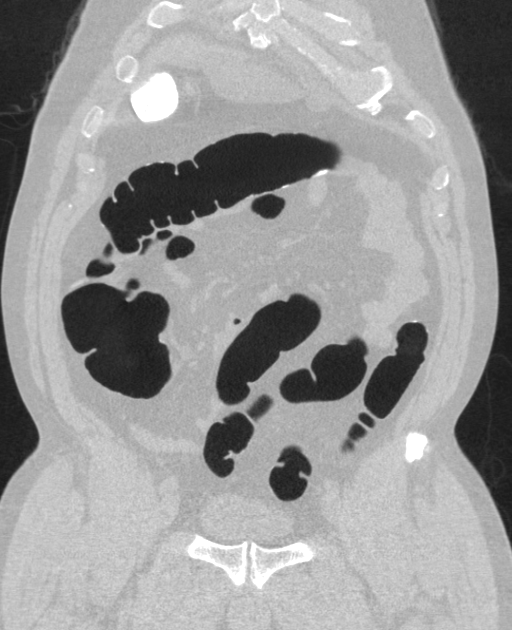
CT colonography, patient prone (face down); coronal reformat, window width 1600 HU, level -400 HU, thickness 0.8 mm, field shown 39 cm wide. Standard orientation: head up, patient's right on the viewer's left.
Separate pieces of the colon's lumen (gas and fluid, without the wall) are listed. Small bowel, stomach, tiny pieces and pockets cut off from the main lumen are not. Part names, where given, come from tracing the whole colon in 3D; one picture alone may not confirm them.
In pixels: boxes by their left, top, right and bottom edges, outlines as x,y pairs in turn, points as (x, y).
Colon lumen: 11 pieces.
1. Loop of colon, on the patient's right: (l=62, t=284, r=169, b=397); 5.0 cm wide; gas only.
2. Loop of colon, across the midline: outline (258,133,315,138,334,149,333,163,273,189,251,192,226,207,221,207,215,198,212,212,197,215,191,209,192,220,187,223,173,223,167,214,168,224,157,226,150,218,152,230,136,237,135,250,118,248,100,212,107,199,118,202,115,191,120,184,125,183,134,191,129,181,133,172,154,164,170,164,177,176,178,165,184,161,189,160,197,169,194,158,207,147,235,135); 4.5 cm wide; gas-filled; some tagged residue lies along the wall.
3. Loop of colon, on the patient's right: (l=132, t=73, r=180, b=120); 3.0 cm wide; fluid-filled, almost no gas, tagged bright, near 1240 HU.
4. Loop of colon, near the midline: outline (236,414,244,416,249,422,252,427,251,433,245,445,238,452,229,449,222,457,223,460,230,459,232,461,232,468,225,475,219,475,206,461,205,446,208,433,215,423,225,424,225,419); 2.1 cm wide; no fluid.
5. Loop of colon, near the midline: outline (294,295,317,307,319,318,314,328,296,345,280,349,275,360,256,379,246,381,245,397,236,402,224,401,217,382,227,350,258,311,278,301,286,303); 3.6 cm wide; gas only.
6. Loop of colon, near the midline: (l=250, t=398, r=268, b=416); 0.6 cm wide; gas only.
7. Loop of colon, on the patient's left: outline (289,448,290,450,294,448,295,451,305,458,309,465,309,472,299,470,297,473,298,477,305,481,301,494,294,498,283,499,278,496,272,487,270,477,275,467,281,469,285,465,285,461,279,459); 2.1 cm wide; no fluid.
8. Loop of colon, on the patient's left: outline (354,340,364,346,362,359,365,369,360,381,350,392,335,399,292,401,284,397,281,386,286,377,305,369,315,383,317,377,312,363,319,352,327,346,345,346); 3.6 cm wide; filled with gas.
9. Loop of colon, on the patient's left: (l=350, t=425, r=363, b=438); 0.7 cm wide; gas only.
10. Loop of colon, on the patient's left: (l=360, t=414, r=372, b=425); 0.5 cm wide; gas only.
11. Loop of colon, on the patient's left: outline (410,323,420,324,425,332,426,340,421,351,423,359,388,413,379,417,365,403,366,388,378,365,385,358,397,355,398,332); 2.7 cm wide; gas only.